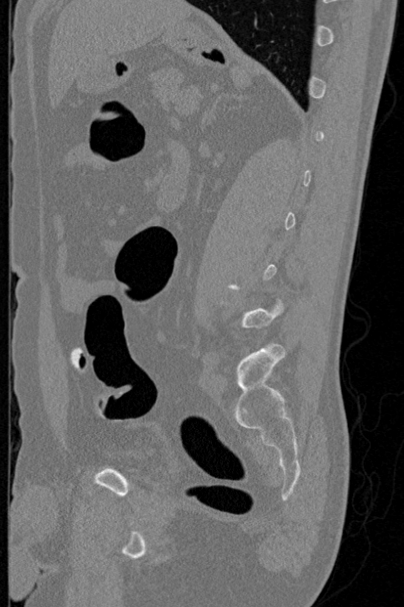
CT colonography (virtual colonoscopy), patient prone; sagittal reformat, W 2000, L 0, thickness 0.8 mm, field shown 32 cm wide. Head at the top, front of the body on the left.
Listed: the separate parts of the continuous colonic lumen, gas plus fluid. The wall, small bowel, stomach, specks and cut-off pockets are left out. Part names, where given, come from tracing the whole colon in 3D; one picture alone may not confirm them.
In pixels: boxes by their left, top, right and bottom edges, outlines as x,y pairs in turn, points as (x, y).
The plane lies 3 cm left of the midline. 5 separate pieces of colon lumen.
1. Sigmoid colon: outline (103,296,113,297,118,302,128,354,156,391,154,402,140,416,109,418,105,415,109,398,118,399,133,386,130,383,117,387,107,385,95,372,95,356,88,350,85,330,89,306); 3.0 cm wide; gas only.
2. Transverse colon: (l=90, t=101, r=144, b=160); 3.1 cm wide; filled with gas.
3. Sigmoid colon: (l=115, t=227, r=176, b=300); 4.2 cm wide; filled with gas.
4. Rectum: outline (189,418,201,419,212,428,216,439,238,460,243,473,241,477,233,479,211,475,189,455,181,435,182,424); 2.5 cm wide; gas only.
5. Rectum: (l=188, t=486, r=251, b=513); 1.9 cm wide; filled with gas.